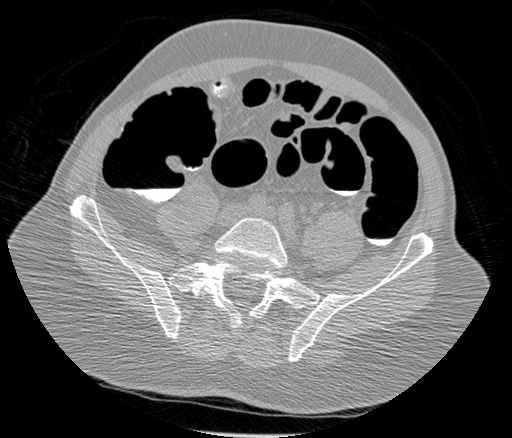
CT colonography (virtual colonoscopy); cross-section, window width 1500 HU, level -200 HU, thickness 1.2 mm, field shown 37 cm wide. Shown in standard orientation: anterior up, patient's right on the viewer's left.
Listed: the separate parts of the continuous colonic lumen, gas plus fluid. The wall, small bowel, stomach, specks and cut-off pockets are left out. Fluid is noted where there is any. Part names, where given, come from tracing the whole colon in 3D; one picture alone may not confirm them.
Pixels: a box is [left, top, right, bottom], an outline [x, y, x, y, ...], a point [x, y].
Patient supine (lying on the back): fluid settles along the back wall.
Height: about 4 cm below the top of the iliac crests. 5 separate pieces of colon lumen.
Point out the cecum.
On the patient's right, outline [182, 87, 200, 89, 206, 96, 215, 137, 208, 155, 191, 170, 178, 154, 168, 154, 165, 164, 182, 175, 183, 183, 174, 195, 162, 201, 111, 186, 104, 178, 103, 165, 112, 142, 121, 137, 126, 124, 134, 119, 133, 113, 145, 101, 163, 92, 170, 96, 172, 89], 4.4 cm wide, about 5% fluid, tagged bright, near 1210 HU, up to 12 mm deep, fluid at [116, 186, 180, 201].
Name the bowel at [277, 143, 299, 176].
Sigmoid colon, 1.5 cm wide.
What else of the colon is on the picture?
Sigmoid colon, near the midline, [212, 140, 266, 186], 3.2 cm wide.
Sigmoid colon, on the patient's left, outline [321, 128, 339, 130, 353, 141, 359, 151, 364, 164, 364, 174, 362, 184, 354, 194, 335, 192, 322, 176, 322, 168, 331, 170, 335, 163, 333, 159, 328, 158, 332, 150, 329, 138, 325, 140, 321, 159, 309, 162, 304, 158, 301, 147, 302, 132, 306, 129], 2.4 cm wide, about 5% fluid, tagged (1260 HU), up to 4 mm deep, fluid at [334, 190, 357, 195].
Sigmoid colon near the descending colon, on the patient's left, [360, 117, 417, 244], 3.2 cm wide, under 5% fluid, tagged bright, near 860 HU, up to 6 mm deep, fluid at [368, 237, 392, 244].